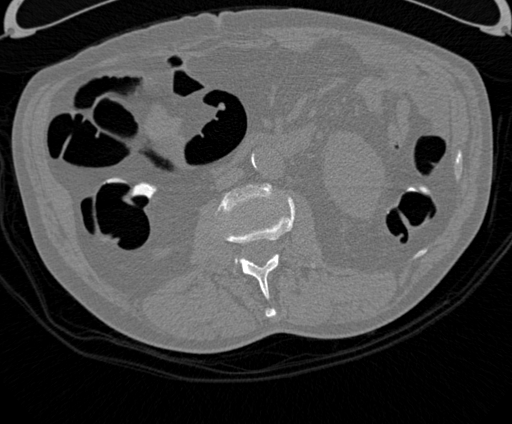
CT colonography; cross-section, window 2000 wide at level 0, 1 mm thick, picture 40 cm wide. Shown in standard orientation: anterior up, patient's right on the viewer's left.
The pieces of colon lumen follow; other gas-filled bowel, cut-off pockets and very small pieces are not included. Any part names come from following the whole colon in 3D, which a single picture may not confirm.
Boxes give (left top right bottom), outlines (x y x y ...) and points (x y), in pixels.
The fluid lies against the front wall of the bowel, so the patient is prone (face down).
Height: about 5 cm above the top of the iliac crests. 5 separate pieces of colon lumen.
1. Ascending colon, on the patient's right: (81 198 93 232); 0.9 cm wide; gas only.
2. Ascending colon, on the patient's right: (96 183 149 248); 2.7 cm wide; about 10% fluid, tagged (900 HU), up to 12 mm deep, fluid at (132 183 149 198).
3. Descending colon, on the patient's left: outline (392 210 396 210 399 219 406 229 407 235 406 240 404 242 401 241 404 234 400 232 395 235 391 232 387 224 387 216); 1.1 cm wide; gas only.
4. Descending colon, on the patient's left: outline (422 187 428 191 424 192 423 195 430 199 434 207 434 212 432 216 430 216 431 211 428 211 420 223 411 224 409 219 398 206 402 196 408 192 409 188); 2.2 cm wide; about 10% fluid, contrast-tagged, about 610 HU, up to 6 mm deep, fluid at (408 187 428 194).
5. Sigmoid colon, on the patient's left: (415 136 444 173); 2.0 cm wide; filled with gas.